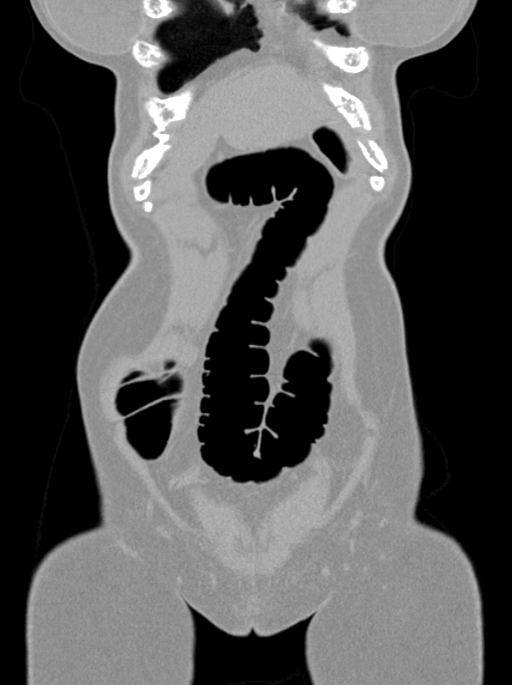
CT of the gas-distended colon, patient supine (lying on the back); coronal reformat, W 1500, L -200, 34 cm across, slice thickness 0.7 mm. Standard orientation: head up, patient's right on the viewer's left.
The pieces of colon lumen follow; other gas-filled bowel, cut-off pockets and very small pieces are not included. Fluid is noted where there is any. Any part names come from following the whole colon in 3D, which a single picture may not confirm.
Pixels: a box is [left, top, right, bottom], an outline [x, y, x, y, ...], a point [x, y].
3 separate pieces of colon lumen.
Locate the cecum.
On the patient's right, outline [171, 378, 179, 381, 177, 391, 161, 395, 125, 415, 118, 410, 116, 400, 119, 390, 122, 387, 127, 384, 143, 381, 154, 381, 157, 386, 163, 387], 1.7 cm wide; on the patient's right, [125, 400, 174, 458], 2.8 cm wide.
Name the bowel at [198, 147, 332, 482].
Transverse colon near the hepatic flexure, 3.2 cm wide.